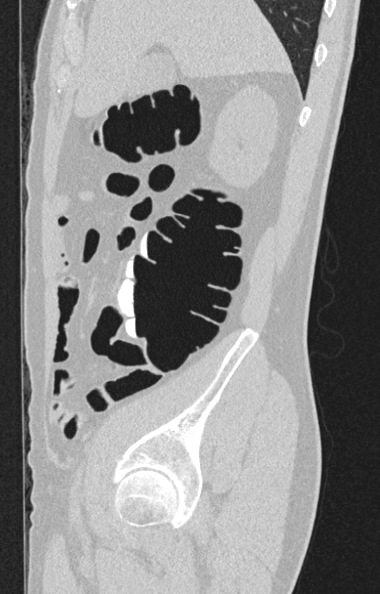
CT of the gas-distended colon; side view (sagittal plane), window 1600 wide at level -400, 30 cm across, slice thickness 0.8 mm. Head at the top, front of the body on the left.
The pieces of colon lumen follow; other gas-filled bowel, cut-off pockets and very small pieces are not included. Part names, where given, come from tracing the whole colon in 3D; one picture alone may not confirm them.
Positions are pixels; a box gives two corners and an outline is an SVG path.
The fluid lies against the anterior wall of the bowel, so the patient is prone (lying on the front).
The plane lies 8 cm right of the midline. 2 separate pieces of colon lumen.
Transverse colon running into the hepatic flexure at x1=103 y1=85 x2=199 y2=161: 3.2 cm wide, no fluid. Cecum near the ascending colon at outline M195 189L221 194L215 198L219 203L241 211L238 225H214L239 237L240 245L232 247L236 252L221 253L241 260L239 281L232 289L206 284L229 294L226 306L211 305L225 311L224 319L190 309L218 329L177 368L163 371L148 355L147 338L127 332L130 316L118 293L125 281H137L126 274L132 257L157 262L141 253L145 234L155 231L173 242L157 227L160 219L186 226L175 215L190 216L173 206L187 195L202 201Z: 5.0 cm wide, fluid fills about 5%, tagged bright, near 860 HU, up to 16 mm deep, fluid at x1=141 y1=234 x2=148 y2=257, x1=126 y1=257 x2=135 y2=277 and x1=118 y1=281 x2=138 y2=336.